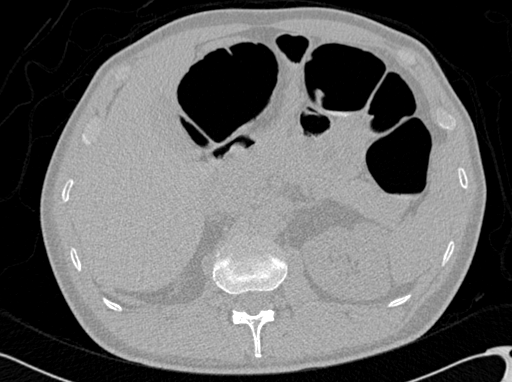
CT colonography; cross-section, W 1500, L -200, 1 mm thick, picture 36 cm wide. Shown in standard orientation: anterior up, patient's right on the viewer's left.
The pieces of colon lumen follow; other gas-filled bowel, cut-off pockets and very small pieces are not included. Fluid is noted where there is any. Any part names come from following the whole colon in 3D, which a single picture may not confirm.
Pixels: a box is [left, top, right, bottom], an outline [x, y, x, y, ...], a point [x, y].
Position: supine, as the fluid layers on the posterior side.
Level: about 11 cm above the top of the iliac crests. Colon lumen: 5 pieces.
Right colic (hepatic) flexure, near the midline, at [178, 43, 277, 141]: 5.3 cm wide. Right colic (hepatic) flexure, on the patient's right, at [181, 118, 207, 145]: 0.7 cm wide. Transverse colon, on the patient's left, at [305, 44, 384, 114]: 4.0 cm wide. Descending colon near the left colic (splenic) flexure, on the patient's left, at [366, 118, 430, 201]: 4.0 cm wide, 5% of it is fluid, untagged (80 HU), up to 7 mm deep, fluid at [391, 192, 419, 201]. Left colic (splenic) flexure, on the patient's left, at outline [388, 73, 397, 74, 406, 84, 412, 94, 415, 108, 411, 114, 403, 115, 393, 125, 379, 131, 372, 126, 375, 116, 369, 113, 369, 110, 376, 92]: 2.6 cm wide.